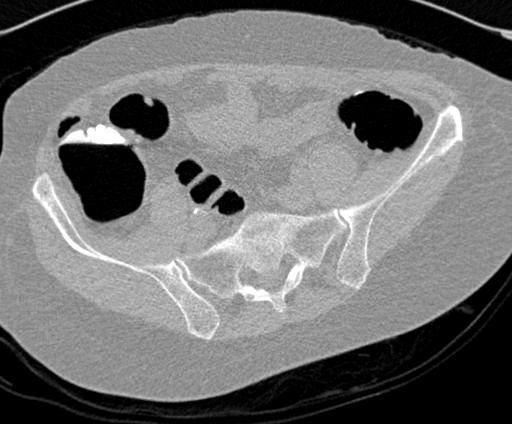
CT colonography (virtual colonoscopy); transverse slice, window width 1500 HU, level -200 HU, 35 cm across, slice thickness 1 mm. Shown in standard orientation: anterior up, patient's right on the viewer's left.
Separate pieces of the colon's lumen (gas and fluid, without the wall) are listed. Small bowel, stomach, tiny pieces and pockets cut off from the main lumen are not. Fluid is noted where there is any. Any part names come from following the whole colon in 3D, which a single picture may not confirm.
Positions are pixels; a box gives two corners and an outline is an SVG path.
Patient prone: fluid settles along the front wall.
Level: about 4 cm below the top of the iliac crests. 6 separate pieces of colon lumen.
1. Colonic loop, on the patient's right: x1=59 y1=125 x2=144 y2=220; 4.6 cm wide; about 15% fluid, tagged bright, near 1010 HU, up to 15 mm deep, fluid at x1=62 y1=125 x2=127 y2=146.
2. Colonic loop, on the patient's right: x1=110 y1=94 x2=167 y2=138; 2.1 cm wide.
3. Colonic loop, on the patient's right: outline M188 160L196 164L201 170L185 184L181 182L179 174L176 171V169L182 162Z; 1.2 cm wide.
4. Colonic loop, on the patient's right: outline M210 176H215L220 182V184L203 201H195L191 195V190L197 185L201 184Z; 1.0 cm wide.
5. Colonic loop, near the midline: outline M229 191L234 192L239 198H241L243 202L242 208L232 211L230 213L221 212L219 210L218 204L213 205L226 192Z; 1.3 cm wide.
6. Colonic loop, on the patient's left: x1=339 y1=91 x2=421 y2=151; 3.4 cm wide.
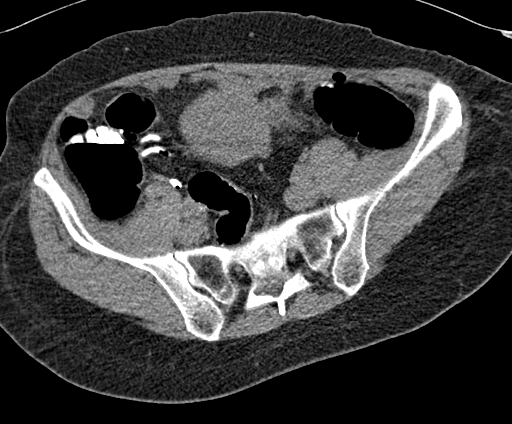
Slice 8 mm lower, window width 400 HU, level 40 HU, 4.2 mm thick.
Colon lumen: 4 pieces.
1. Colonic loop, on the patient's right: x1=68 y1=127 x2=140 y2=216; 3.8 cm wide; 15% of it is fluid, contrast-tagged, about 950 HU, up to 13 mm deep, fluid at x1=71 y1=127 x2=123 y2=145.
2. Colonic loop, on the patient's right: x1=107 y1=95 x2=151 y2=130; 2.0 cm wide.
3. Colonic loop, near the midline: outline M204 173L213 174L247 202V217L242 232L233 240L223 239L217 230L219 221L222 218L230 217L232 210L223 206L211 207L206 202L196 199L190 191L191 181Z; 1.9 cm wide.
4. Colonic loop, on the patient's left: x1=318 y1=85 x2=411 y2=145; 3.1 cm wide.
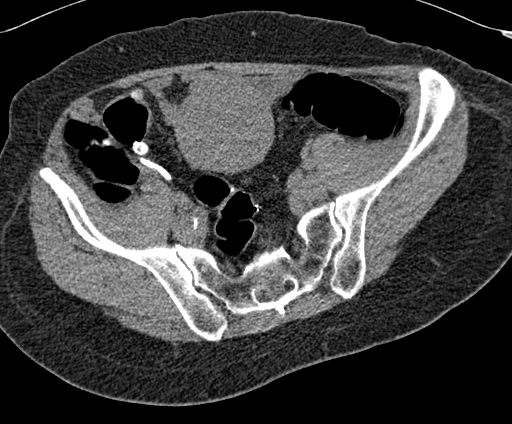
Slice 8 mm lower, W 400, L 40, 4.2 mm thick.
7 separate pieces of colon lumen.
1. Colonic loop, on the patient's right: outline M92 148H95L99 154L106 155L108 153L136 168L137 172L135 178L131 182H127L100 176L94 165L96 162L92 161L94 159L91 157Z; 1.6 cm wide.
2. Colonic loop, on the patient's right: x1=98 y1=185 x2=125 y2=197; 0.8 cm wide.
3. Colonic loop, on the patient's right: x1=104 y1=99 x2=146 y2=144; 2.4 cm wide.
4. Colonic loop, on the patient's right: x1=197 y1=179 x2=227 y2=204; 1.6 cm wide.
5. Colonic loop, near the midline: outline M228 221L241 225H252V229L248 237L235 250H227L223 247L222 244L226 245L230 244L231 242L227 235L218 231L217 229L219 224H223Z; 1.3 cm wide.
6. Colonic loop, near the midline: outline M239 193L246 196L248 199L250 207L253 209L250 215L233 214L228 216L223 214L228 203Z; 1.3 cm wide.
7. Colonic loop, on the patient's left: x1=294 y1=75 x2=398 y2=134; 3.3 cm wide.